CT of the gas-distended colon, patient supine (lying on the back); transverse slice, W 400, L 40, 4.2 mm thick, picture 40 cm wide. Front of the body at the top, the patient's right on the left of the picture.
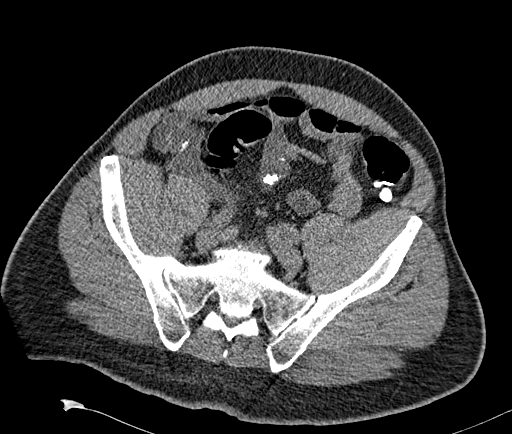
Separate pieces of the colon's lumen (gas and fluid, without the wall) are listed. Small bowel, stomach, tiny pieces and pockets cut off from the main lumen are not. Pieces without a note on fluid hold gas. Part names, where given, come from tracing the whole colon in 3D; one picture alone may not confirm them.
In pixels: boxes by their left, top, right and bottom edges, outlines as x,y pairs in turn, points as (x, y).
The slice lies about 7 cm below the top of the iliac crests. The open lumen of the colon shows in 3 places.
Sigmoid colon, on the patient's right, at (l=208, t=157, r=225, b=166): 0.6 cm wide. Sigmoid colon, near the midline, at outline (244,111,254,112,266,119,270,124,269,130,265,134,258,135,248,141,235,133,233,135,235,142,231,143,233,156,227,157,211,150,209,143,215,129,233,115): 2.1 cm wide. Sigmoid colon near the descending colon, on the patient's left, at (l=364, t=137, r=407, b=182): 1.9 cm wide, gas, with bright residue at its wall.
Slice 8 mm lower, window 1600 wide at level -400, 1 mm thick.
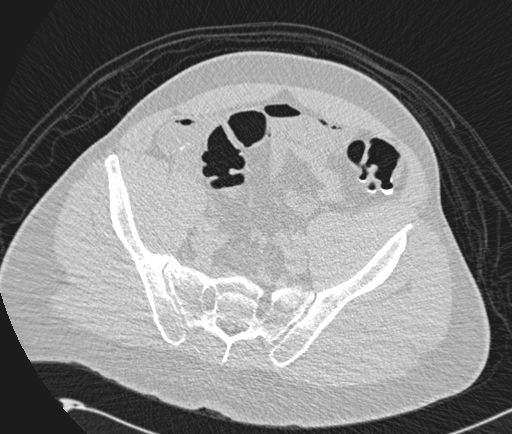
4 separate pieces of colon lumen.
Sigmoid colon, on the patient's right, at outline (220,126,231,145,238,150,237,154,244,162,242,167,230,167,227,172,232,176,240,174,243,180,233,185,214,187,211,183,217,180,219,176,204,174,203,169,207,163,202,156,209,150,208,140,210,135): 2.2 cm wide. Sigmoid colon, near the midline, at (l=229, t=111, r=265, b=146): 2.4 cm wide. Sigmoid colon, on the patient's left, at (l=348, t=141, r=364, b=162): 1.2 cm wide. Sigmoid colon, on the patient's left, at outline (374,138,384,141,393,147,398,154,395,165,390,173,388,181,392,186,389,188,383,188,381,185,382,180,375,175,379,166,375,163,370,163,369,166,366,165,369,158,368,152,372,145,371,140): 1.9 cm wide, gas-filled; some tagged residue lies along the wall.
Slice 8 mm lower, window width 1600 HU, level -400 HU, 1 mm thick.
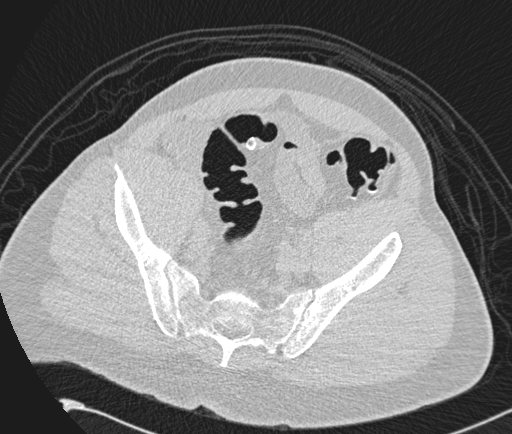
The open lumen of the colon shows in 4 places.
Sigmoid colon near the rectum, near the midline, at outline (217,129,242,154,245,161,243,165,231,164,229,170,245,172,246,175,239,181,251,184,256,189,257,194,243,199,242,205,258,201,261,207,259,217,249,232,243,235,237,233,229,238,226,233,236,223,223,220,220,209,232,209,239,204,232,199,217,199,214,194,220,188,215,186,209,189,206,186,204,178,209,173,202,169,205,148,213,131): 2.4 cm wide. Sigmoid colon, near the midline, at (l=225, t=115, r=276, b=142): 1.9 cm wide. Sigmoid colon, on the patient's left, at (l=327, t=151, r=339, b=164): 0.7 cm wide. Sigmoid colon, on the patient's left, at outline (354,138,366,140,369,143,368,150,370,153,373,153,378,148,383,148,386,157,383,167,376,170,378,175,375,179,369,177,361,169,358,171,364,181,355,190,348,180,348,162,344,151,346,144): 1.9 cm wide.